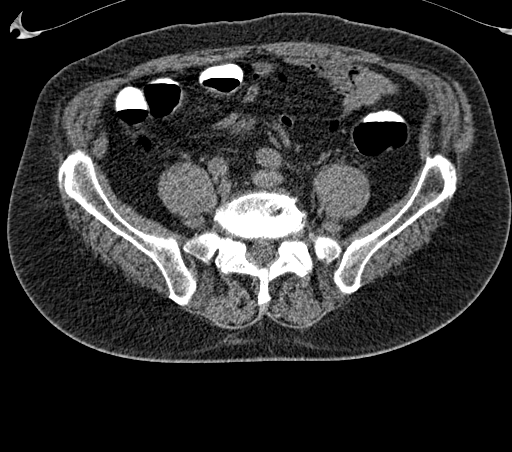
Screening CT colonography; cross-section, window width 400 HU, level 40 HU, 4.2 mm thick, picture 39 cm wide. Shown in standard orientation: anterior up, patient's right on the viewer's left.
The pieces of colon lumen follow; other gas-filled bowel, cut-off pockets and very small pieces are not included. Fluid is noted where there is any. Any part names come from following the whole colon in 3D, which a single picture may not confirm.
In pixels: boxes by their left, top, right and bottom edges, outlines as x,y pairs in turn, points as (x, y).
Patient prone (lying on the front): fluid settles along the anterior wall.
The slice lies about 3 cm below the top of the iliac crests. The open lumen of the colon shows in 4 places.
Colonic loop, on the patient's right, at (l=119, t=88, r=146, b=122): 2.0 cm wide, 70% of it is fluid, contrast-tagged, about 810 HU, up to 18 mm deep, fluid at (l=119, t=88, r=146, b=111). Colonic loop, on the patient's right, at (l=146, t=79, r=179, b=115): 2.2 cm wide, about 10% fluid, tagged (500 HU), up to 5 mm deep, fluid at (l=153, t=79, r=175, b=84). Colonic loop, on the patient's right, at (l=202, t=64, r=240, b=90): 1.9 cm wide, 65% of it is fluid, tagged bright, near 700 HU, up to 14 mm deep, fluid at (l=202, t=64, r=240, b=82). Colonic loop, on the patient's left, at (l=354, t=112, r=404, b=153): 2.6 cm wide, 25% of it is fluid, tagged (750 HU), up to 10 mm deep, fluid at (l=364, t=112, r=401, b=124).